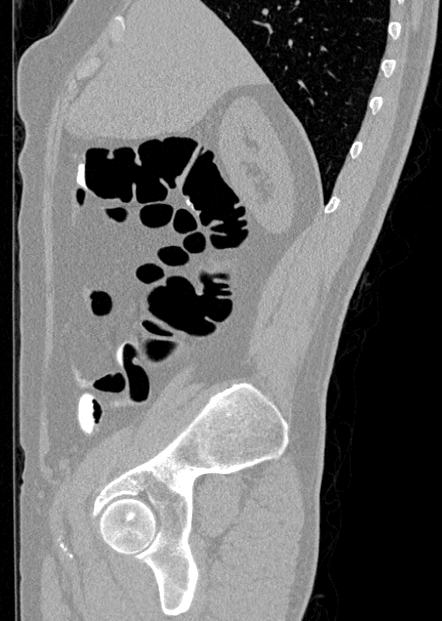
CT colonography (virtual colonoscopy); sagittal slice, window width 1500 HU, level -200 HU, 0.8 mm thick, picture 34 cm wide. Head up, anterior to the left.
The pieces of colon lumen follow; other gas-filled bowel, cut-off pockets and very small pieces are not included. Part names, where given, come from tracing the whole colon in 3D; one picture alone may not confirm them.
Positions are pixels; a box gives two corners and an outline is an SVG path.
Patient prone: fluid settles along the front wall.
The plane lies 8 cm right of the midline. Colon lumen: 4 pieces.
| Part | Place | Width | Content |
| --- | --- | --- | --- |
| transverse colon running into the hepatic flexure | outline M170 137L189 138L196 145L181 172L174 177L173 188L163 177H158L166 189L162 200L139 202L134 181L131 197L126 202L119 197L98 196L77 180L80 162L90 149L107 150L106 158L111 160L115 150L130 148L133 162L141 166L138 152L141 144L153 139L162 142Z | 3.0 cm | fluid fills about 5%, contrast-tagged, about 1020 HU, up to 9 mm deep, fluid at x1=77 y1=159 x2=88 y2=188 |
| cecum | x1=147 y1=340 x2=172 y2=360 | 1.4 cm | gas-filled, no fluid |
| ascending colon near the cecum | x1=148 y1=275 x2=231 y2=334 | 3.3 cm | filled with gas |
| ascending colon near the hepatic flexure | outline M207 151L212 153L211 162L220 177L238 199L232 205L233 208H244L243 214L236 219L245 221L240 229L247 233L235 246L219 248L212 243V235H228L211 229L224 221L213 218L207 224L202 223V211L196 209L190 196L183 193L191 168L198 157Z | 3.0 cm | gas, with bright residue at its wall |